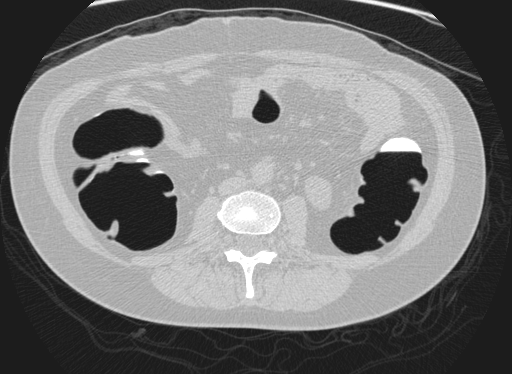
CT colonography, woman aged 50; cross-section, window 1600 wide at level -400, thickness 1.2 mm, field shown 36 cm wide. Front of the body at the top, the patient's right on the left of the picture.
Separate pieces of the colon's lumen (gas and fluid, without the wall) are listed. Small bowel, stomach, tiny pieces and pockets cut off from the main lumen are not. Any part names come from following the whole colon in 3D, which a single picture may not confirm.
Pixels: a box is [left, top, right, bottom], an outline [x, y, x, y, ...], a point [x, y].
The fluid lies against the anterior wall of the bowel, so the patient is prone.
Height: about 5 cm above the top of the iliac crests. 4 separate pieces of colon lumen.
Transverse colon, on the patient's right, at [73, 109, 162, 158]: 2.9 cm wide, gas only. Cecum, on the patient's right, at [74, 167, 93, 185]: 0.8 cm wide, gas only. Cecum near the ascending colon, on the patient's right, at outline [134, 149, 142, 149, 148, 160, 140, 170, 150, 177, 161, 171, 172, 184, 162, 194, 176, 198, 172, 235, 145, 249, 132, 249, 115, 239, 119, 232, 116, 218, 107, 229, 99, 228, 79, 198, 97, 174, 107, 173, 119, 162, 129, 164]: 4.0 cm wide, a little fluid, tagged (510 HU), up to 11 mm deep, fluid at [130, 149, 148, 163]. Descending colon, on the patient's left, at outline [395, 138, 411, 140, 419, 149, 426, 178, 422, 183, 416, 177, 406, 182, 418, 193, 416, 202, 406, 220, 394, 220, 399, 229, 393, 238, 387, 241, 379, 235, 376, 239, 381, 245, 377, 248, 357, 253, 344, 251, 334, 243, 331, 228, 341, 219, 354, 217, 354, 207, 365, 202, 359, 194, 360, 187, 367, 183, 362, 166]: 3.3 cm wide, about 10% fluid, contrast-tagged, about 1430 HU, up to 11 mm deep, fluid at [380, 138, 419, 153].
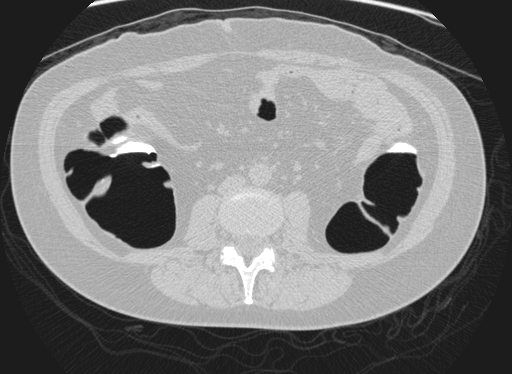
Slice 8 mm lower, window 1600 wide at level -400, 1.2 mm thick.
4 separate pieces of colon lumen.
Cecum near the ascending colon, on the patient's right, at outline [122, 137, 149, 145, 155, 160, 143, 160, 140, 164, 147, 169, 161, 167, 169, 178, 162, 185, 172, 191, 174, 229, 165, 242, 156, 246, 133, 246, 103, 228, 88, 213, 89, 201, 104, 196, 109, 189, 110, 173, 97, 179, 80, 199, 66, 180, 73, 172, 72, 167, 66, 171, 64, 165, 70, 152, 82, 150, 109, 157, 118, 149]: 4.9 cm wide, fluid fills about 5%, tagged (1140 HU), fluid at [110, 137, 154, 157]. Transverse colon, on the patient's right, at outline [112, 117, 119, 118, 125, 124, 124, 128, 115, 131, 109, 137, 104, 136, 103, 141, 98, 144, 90, 137, 90, 134, 95, 133, 97, 131, 102, 133, 103, 131, 100, 123]: 1.1 cm wide, filled with gas. Descending colon, on the patient's left, at outline [349, 202, 355, 203, 363, 217, 376, 225, 388, 237, 383, 245, 366, 251, 343, 252, 328, 242, 327, 226, 339, 209]: 2.9 cm wide, filled with gas. Descending colon, on the patient's left, at outline [397, 143, 407, 144, 415, 150, 414, 161, 421, 182, 415, 187, 417, 194, 409, 211, 396, 215, 397, 225, 392, 232, 387, 224, 371, 215, 362, 202, 375, 205, 364, 193, 367, 169]: 3.7 cm wide, about 5% fluid, tagged bright, near 1160 HU, up to 9 mm deep, fluid at [386, 143, 415, 154].
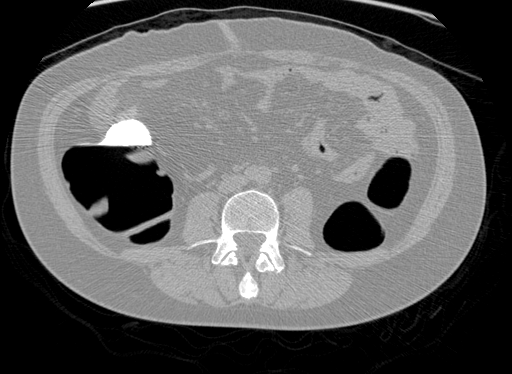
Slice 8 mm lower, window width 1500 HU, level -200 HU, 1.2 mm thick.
4 separate pieces of colon lumen.
Cecum near the ascending colon, on the patient's right, at outline [130, 119, 143, 124, 144, 144, 131, 146, 122, 155, 138, 165, 155, 163, 155, 173, 168, 177, 172, 185, 171, 208, 128, 228, 112, 230, 97, 219, 108, 212, 108, 197, 104, 195, 86, 208, 72, 193, 62, 161, 68, 150, 83, 143, 98, 143, 112, 125]: 4.0 cm wide, fluid fills about 15%, contrast-tagged, about 1520 HU, up to 21 mm deep, fluid at [93, 119, 144, 148]. Cecum-ascending junction, on the patient's right, at outline [165, 221, 168, 221, 168, 229, 160, 238, 145, 243, 134, 242, 131, 239, 131, 236]: 1.0 cm wide, gas-filled, no fluid. Descending colon, on the patient's left, at [323, 202, 383, 250]: 3.2 cm wide, gas-filled, no fluid. Descending colon, on the patient's left, at [368, 158, 410, 207]: 2.5 cm wide, gas-filled, no fluid.